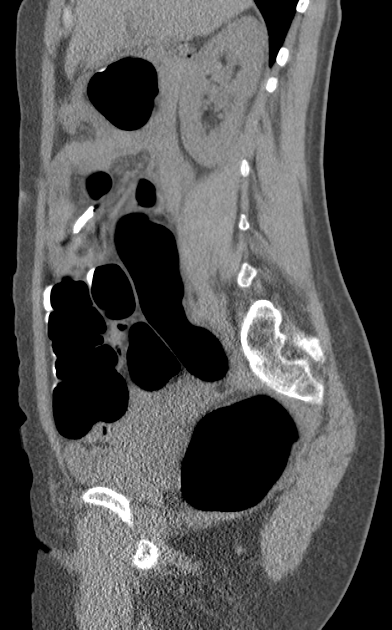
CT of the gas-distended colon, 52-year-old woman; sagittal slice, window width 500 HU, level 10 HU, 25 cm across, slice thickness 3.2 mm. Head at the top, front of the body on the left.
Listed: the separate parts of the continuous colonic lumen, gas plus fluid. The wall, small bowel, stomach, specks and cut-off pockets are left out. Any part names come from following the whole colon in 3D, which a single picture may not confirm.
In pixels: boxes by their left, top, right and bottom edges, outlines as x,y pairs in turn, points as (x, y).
Patient prone (lying on the front): fluid settles along the front wall.
The plane lies 3 cm right of the midline. 7 separate pieces of colon lumen.
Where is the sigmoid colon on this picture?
(l=87, t=265, r=133, b=316), 2.3 cm wide, 5% of it is fluid, contrast-tagged, about 610 HU, up to 6 mm deep, fluid at (l=87, t=269, r=96, b=283); outline (131,215,139,215,144,222,158,225,171,235,181,288,180,308,190,326,207,332,216,341,224,361,219,376,202,377,190,370,147,318,135,280,119,251,120,225), 3.4 cm wide, gas-filled, no fluid; (l=128, t=324, r=178, b=387), 2.7 cm wide, no fluid.
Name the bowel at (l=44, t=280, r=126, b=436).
Transverse colon, 3.6 cm wide, a little fluid, tagged bright, near 530 HU, up to 6 mm deep, fluid at (l=44, t=286, r=53, b=321).
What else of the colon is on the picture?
Transverse colon near the right colic (hepatic) flexure, (l=89, t=60, r=156, b=128), 3.6 cm wide, filled with gas.
Cecum, (l=90, t=173, r=109, b=197), 1.1 cm wide, no fluid.
Rectum, (l=178, t=398, r=294, b=509), 5.8 cm wide, a trace of fluid.